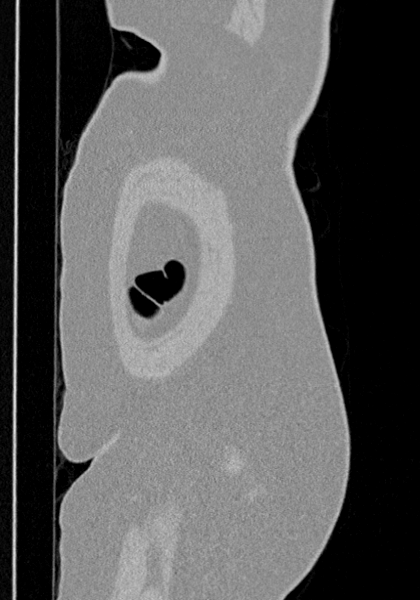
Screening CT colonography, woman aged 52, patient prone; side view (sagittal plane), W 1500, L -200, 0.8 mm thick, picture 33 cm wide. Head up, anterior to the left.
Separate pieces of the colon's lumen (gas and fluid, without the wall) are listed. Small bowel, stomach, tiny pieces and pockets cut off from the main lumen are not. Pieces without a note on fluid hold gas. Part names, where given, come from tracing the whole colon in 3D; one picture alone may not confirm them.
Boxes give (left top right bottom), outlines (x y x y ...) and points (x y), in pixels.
The plane lies 15 cm right of the midline. The open lumen of the colon shows in 2 places.
Cecum at outline (131 288 137 290 157 306 157 308 154 310 152 314 146 316 143 315 134 307 130 296): 1.3 cm wide. Cecum near the ascending colon at outline (170 261 178 262 182 266 184 275 182 284 177 292 167 300 164 299 161 303 142 290 135 280 138 275 153 271 161 271 163 276 167 278 165 266): 1.9 cm wide.